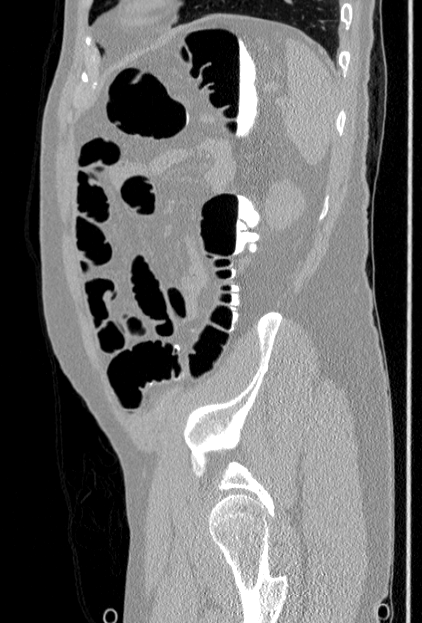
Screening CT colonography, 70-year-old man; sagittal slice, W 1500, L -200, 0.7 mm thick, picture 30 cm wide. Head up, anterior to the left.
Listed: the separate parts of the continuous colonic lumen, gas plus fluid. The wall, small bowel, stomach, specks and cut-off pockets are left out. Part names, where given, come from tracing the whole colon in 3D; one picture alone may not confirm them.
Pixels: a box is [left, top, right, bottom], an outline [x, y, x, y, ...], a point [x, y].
The fluid lies against the back wall of the bowel, so the patient is supine.
The plane lies 10 cm left of the midline. Colon lumen: 9 pieces.
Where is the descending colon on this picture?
Descending colon running into the splenic flexure, [185, 29, 256, 117], 3.1 cm wide, about 30% fluid, contrast-tagged, about 1180 HU, up to 15 mm deep, fluid at [236, 40, 256, 117]; [201, 194, 258, 255], 3.4 cm wide, about 35% fluid, tagged bright, near 1180 HU, up to 19 mm deep, fluid at [232, 195, 258, 254]; descending colon near the sigmoid colon, outline [222, 306, 230, 310, 234, 308, 234, 311, 237, 314, 237, 317, 233, 322, 230, 323, 228, 328, 212, 321, 211, 319, 212, 314, 216, 308], 1.3 cm wide, about 20% fluid, tagged bright, near 860 HU, up to 5 mm deep, fluid at [231, 308, 237, 322]; [216, 270, 235, 277], 0.5 cm wide, a trace of fluid; [222, 294, 238, 304], 0.7 cm wide, fluid fills about 60%, tagged bright, near 1080 HU, up to 6 mm deep, fluid at [230, 294, 238, 304]; [228, 121, 252, 132], 0.8 cm wide, about 75% fluid, tagged (1160 HU), up to 12 mm deep, fluid at [236, 121, 252, 132].
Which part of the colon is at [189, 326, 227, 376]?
Sigmoid-descending junction, 1.7 cm wide, gas-filled, no fluid.
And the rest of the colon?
Transverse colon, [107, 68, 188, 137], 3.7 cm wide, almost all gas.
Sigmoid colon near the descending colon, outline [149, 341, 159, 341, 162, 347, 169, 344, 172, 348, 170, 354, 177, 356, 179, 371, 176, 376, 172, 366, 167, 379, 152, 379, 143, 386, 138, 385, 140, 400, 137, 407, 126, 408, 110, 382, 109, 365, 113, 358, 126, 349, 131, 352, 134, 346], 2.7 cm wide, filled with gas.